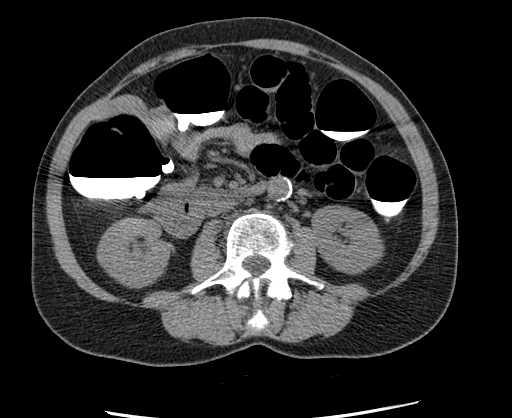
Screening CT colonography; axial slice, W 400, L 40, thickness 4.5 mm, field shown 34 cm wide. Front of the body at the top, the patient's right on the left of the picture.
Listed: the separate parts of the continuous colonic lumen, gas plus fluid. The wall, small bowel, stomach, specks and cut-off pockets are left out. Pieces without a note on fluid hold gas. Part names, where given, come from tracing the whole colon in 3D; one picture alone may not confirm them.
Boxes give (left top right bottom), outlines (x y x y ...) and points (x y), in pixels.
Patient supine (face up): fluid settles along the posterior wall.
The slice lies about 4 cm above the iliac crests. 4 separate pieces of colon lumen.
Ascending colon, on the patient's right, at (70 117 168 197): 4.2 cm wide, 30% of it is fluid, tagged (1140 HU), up to 16 mm deep, fluid at (71 174 159 197). Transverse colon, on the patient's right, at outline (207 55 218 61 228 76 222 113 210 123 192 121 181 130 179 119 167 102 168 83 163 84 159 93 156 86 158 79 165 73 168 78 179 65): 3.9 cm wide, fluid fills about 15%, tagged (1280 HU), up to 15 mm deep, fluid at (175 109 222 130). Transverse colon, on the patient's left, at (317 81 374 139): 3.5 cm wide, about 10% fluid, tagged bright, near 1300 HU, up to 7 mm deep, fluid at (324 129 366 139). Descending colon, on the patient's left, at (367 158 414 215): 2.9 cm wide, fluid fills about 20%, contrast-tagged, about 470 HU, up to 13 mm deep, fluid at (372 197 406 215).